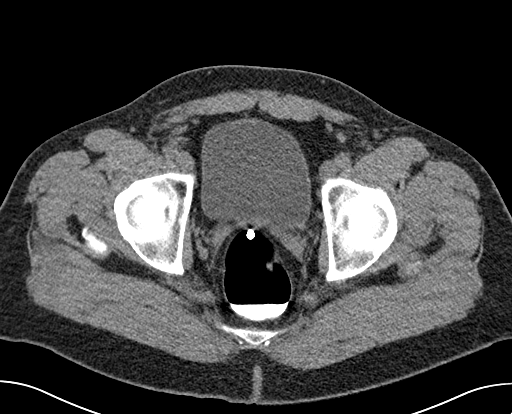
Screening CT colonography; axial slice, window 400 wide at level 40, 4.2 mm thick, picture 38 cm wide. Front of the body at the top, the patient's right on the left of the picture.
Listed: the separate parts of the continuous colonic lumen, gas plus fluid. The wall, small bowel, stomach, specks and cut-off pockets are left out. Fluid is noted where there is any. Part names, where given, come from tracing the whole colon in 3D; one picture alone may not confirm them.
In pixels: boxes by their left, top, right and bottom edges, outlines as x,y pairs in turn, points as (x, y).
The fluid lies against the posterior wall of the bowel, so the patient is supine.
Level: about 12 cm below the iliac crests. Colon lumen: one piece.
Rectum, near the midline, at (l=226, t=232, r=289, b=320): 3.4 cm wide, 20% of it is fluid, contrast-tagged, about 950 HU, up to 15 mm deep, fluid at (l=231, t=301, r=287, b=320).